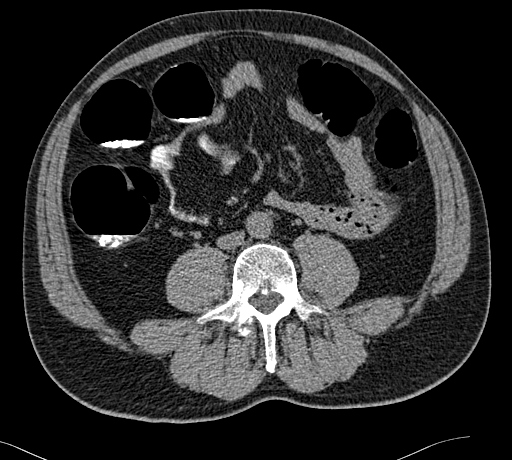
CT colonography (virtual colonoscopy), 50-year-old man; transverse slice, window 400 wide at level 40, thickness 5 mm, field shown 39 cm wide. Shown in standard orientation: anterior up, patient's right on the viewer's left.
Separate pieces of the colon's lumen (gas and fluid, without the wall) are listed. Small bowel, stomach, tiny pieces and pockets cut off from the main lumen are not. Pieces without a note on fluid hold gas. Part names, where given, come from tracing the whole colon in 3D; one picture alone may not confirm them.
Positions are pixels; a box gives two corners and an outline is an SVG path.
The fluid lies against the posterior wall of the bowel, so the patient is supine (lying on the back).
Level: about 1 cm above the top of the iliac crests. The open lumen of the colon shows in 6 places.
Ascending colon, on the patient's right, at x1=72 y1=167 x2=148 y2=244: 3.9 cm wide, fluid fills about 10%, tagged bright, near 220 HU, up to 9 mm deep, fluid at x1=89 y1=233 x2=136 y2=244. Transverse colon, on the patient's right, at x1=81 y1=80 x2=148 y2=146: 4.2 cm wide, fluid fills about 10%, contrast-tagged, about 710 HU, up to 8 mm deep, fluid at x1=102 y1=136 x2=141 y2=146. Ascending colon near the cecum, on the patient's right, at outline M130 170L140 171L150 179L153 184L155 192L153 196L149 193L148 189L136 185L134 183L129 171Z: 1.0 cm wide. Transverse colon, on the patient's right, at x1=155 y1=64 x2=212 y2=121: 4.0 cm wide, about 5% fluid, tagged (410 HU), fluid at x1=173 y1=113 x2=202 y2=121. Transverse colon, on the patient's left, at outline M314 62L319 63V72L326 64L346 69L363 85L372 99L366 112L354 116L350 127L343 133L329 125L332 119L325 118L322 110L314 111L308 104L302 85V72L309 63Z: 3.6 cm wide. Descending colon, on the patient's left, at x1=376 y1=111 x2=415 y2=165: 1.9 cm wide.